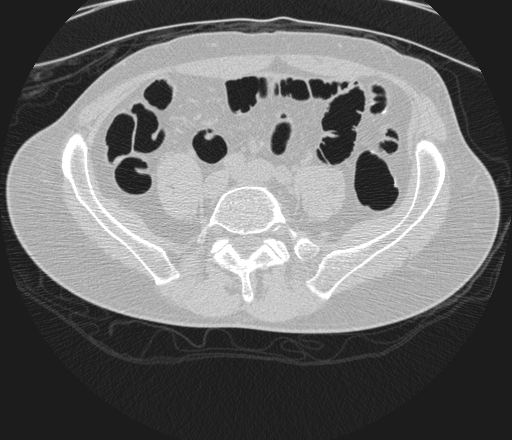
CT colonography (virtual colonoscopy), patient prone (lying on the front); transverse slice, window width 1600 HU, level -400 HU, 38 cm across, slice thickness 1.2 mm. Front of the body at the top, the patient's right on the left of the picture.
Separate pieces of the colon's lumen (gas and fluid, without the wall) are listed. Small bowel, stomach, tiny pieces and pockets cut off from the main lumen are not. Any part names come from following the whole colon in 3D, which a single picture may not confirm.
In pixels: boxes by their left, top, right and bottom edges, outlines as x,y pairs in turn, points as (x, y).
Height: about 3 cm below the iliac crests. 2 separate pieces of colon lumen.
1. Junction of the sigmoid and descending colon, on the patient's left: (l=355, t=152, r=397, b=209); 2.8 cm wide; gas only.
2. Sigmoid colon near the descending colon, on the patient's left: (l=371, t=96, r=384, b=112); 0.6 cm wide; no fluid.